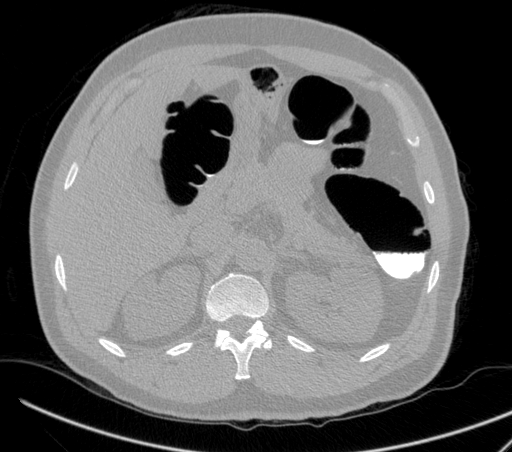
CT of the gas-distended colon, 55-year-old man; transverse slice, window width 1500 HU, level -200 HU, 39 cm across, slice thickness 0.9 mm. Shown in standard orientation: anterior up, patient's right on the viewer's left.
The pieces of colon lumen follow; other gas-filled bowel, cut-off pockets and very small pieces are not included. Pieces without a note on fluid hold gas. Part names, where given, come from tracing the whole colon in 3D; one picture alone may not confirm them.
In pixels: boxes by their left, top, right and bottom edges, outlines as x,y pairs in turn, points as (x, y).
Patient supine: fluid settles along the posterior wall.
Level: about 12 cm above the top of the iliac crests. The open lumen of the colon shows in 5 places.
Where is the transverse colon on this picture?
On the patient's left, (l=289, t=76, r=352, b=139), 3.8 cm wide, gas-filled; some tagged residue lies along the wall; left colic (splenic) flexure running into the transverse colon, on the patient's left, outline (336,175,381,182,415,207,422,225,415,226,411,235,425,236,426,230,429,237,421,269,405,278,385,271,374,249,330,200,326,182), 4.2 cm wide, about 20% fluid, tagged (860 HU), up to 22 mm deep, fluid at (l=374, t=250, r=424, b=278); on the patient's left, (l=332, t=148, r=363, b=167), 1.3 cm wide; on the patient's left, outline (357,106,363,110,368,119,367,132,364,139,354,140,350,142,343,141,341,143,335,142,334,139,336,135,352,127,353,115), 1.3 cm wide.
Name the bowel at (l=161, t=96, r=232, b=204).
Hepatic flexure, 3.2 cm wide.
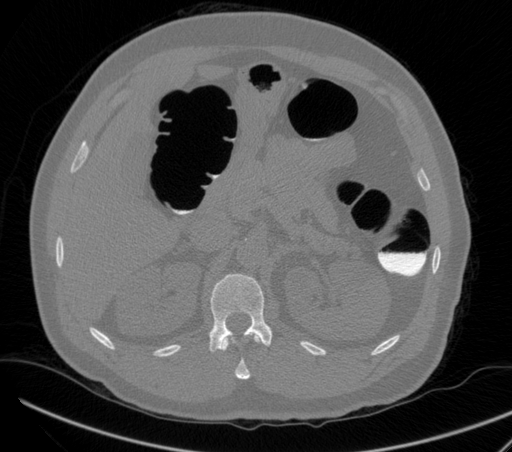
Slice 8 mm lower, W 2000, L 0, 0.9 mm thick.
The open lumen of the colon shows in 6 places.
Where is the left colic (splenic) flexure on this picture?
Left colic (splenic) flexure running into the transverse colon, on the patient's left, (l=338, t=182, r=362, b=203), 1.4 cm wide; on the patient's left, (l=352, t=190, r=389, b=230), 2.4 cm wide; on the patient's left, (l=381, t=252, r=387, b=269), 0.6 cm wide, filled with fluid, tagged bright, near 860 HU; on the patient's left, outline (412,210,418,212,425,220,428,241,424,236,421,237,426,246,424,249,425,259,421,268,412,275,404,275,390,270,390,252,392,249,388,245,399,239,402,235,400,229,409,226,405,223,412,222,407,217), 2.7 cm wide, about 45% fluid, tagged bright, near 860 HU, up to 20 mm deep, fluid at (l=390, t=250, r=426, b=275).
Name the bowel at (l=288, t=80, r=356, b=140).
Transverse colon, 3.9 cm wide.
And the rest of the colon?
Hepatic flexure, on the patient's right, (l=151, t=86, r=236, b=214), 4.3 cm wide, a little fluid, tagged bright, near 400 HU, up to 5 mm deep, fluid at (l=173, t=208, r=194, b=214).
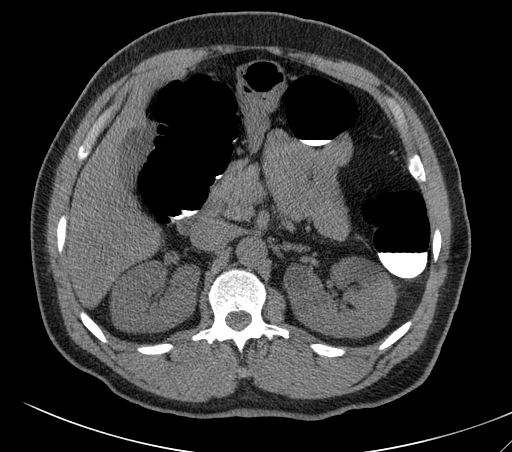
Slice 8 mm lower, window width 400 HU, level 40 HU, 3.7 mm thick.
Colon lumen: 3 pieces.
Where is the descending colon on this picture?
On the patient's left, (l=375, t=194, r=428, b=277), 3.6 cm wide, about 30% fluid, contrast-tagged, about 850 HU, up to 22 mm deep, fluid at (l=381, t=249, r=426, b=277).
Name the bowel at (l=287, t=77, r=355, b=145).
Transverse colon, 4.6 cm wide, fluid fills about 5%, tagged bright, near 850 HU, up to 6 mm deep, fluid at (l=301, t=138, r=328, b=145).
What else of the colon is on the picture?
Hepatic flexure, on the patient's right, (l=140, t=77, r=237, b=219), 5.0 cm wide, under 5% fluid, tagged bright, near 440 HU, fluid at (l=171, t=207, r=198, b=219).